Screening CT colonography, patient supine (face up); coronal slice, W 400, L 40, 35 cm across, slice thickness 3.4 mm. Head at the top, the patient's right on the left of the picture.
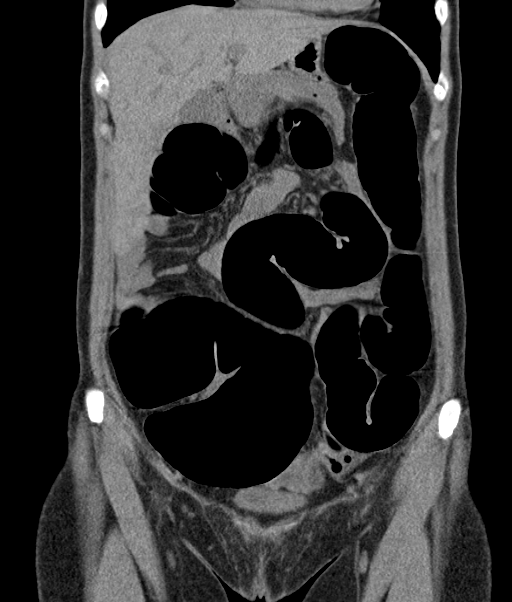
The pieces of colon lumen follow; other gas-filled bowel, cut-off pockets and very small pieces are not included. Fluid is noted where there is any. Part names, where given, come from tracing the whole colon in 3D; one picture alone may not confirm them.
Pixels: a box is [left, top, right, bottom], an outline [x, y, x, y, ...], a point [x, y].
The open lumen of the colon shows in 8 places.
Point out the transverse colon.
Transverse colon running into the right colic (hepatic) flexure, on the patient's right, [154, 124, 245, 212], 3.3 cm wide; near the midline, [287, 112, 329, 166], 2.6 cm wide; splenic flexure running into the transverse colon, on the patient's left, outline [344, 27, 372, 29, 391, 37, 417, 70, 417, 87, 406, 107, 414, 132, 417, 231, 407, 245, 395, 240, 395, 228, 377, 211, 359, 171, 355, 114, 363, 97, 375, 95, 377, 90, 359, 92, 353, 84, 359, 79, 357, 75, 342, 82, 326, 66, 329, 36], 4.1 cm wide; on the patient's left, [364, 256, 428, 371], 2.8 cm wide.
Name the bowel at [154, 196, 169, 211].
Right colic (hepatic) flexure running into the ascending colon, 0.6 cm wide.
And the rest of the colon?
Ascending colon running into the cecum, on the patient's right, [111, 299, 311, 486], 6.8 cm wide.
Sigmoid colon, across the midline, outline [332, 194, 359, 200, 380, 228, 386, 252, 378, 270, 355, 284, 318, 286, 294, 277, 271, 252, 267, 260, 289, 282, 300, 306, 300, 318, 294, 323, 283, 323, 234, 300, 225, 286, 224, 258, 234, 235, 249, 224, 274, 216, 305, 217, 334, 239, 337, 251, 343, 250, 344, 242, 351, 243, 347, 233, 325, 223, 324, 203], 3.7 cm wide.
Sigmoid colon near the descending colon, on the patient's left, outline [343, 312, 354, 324, 358, 354, 355, 360, 362, 361, 374, 377, 373, 388, 363, 405, 363, 422, 368, 426, 374, 423, 372, 405, 383, 379, 401, 376, 416, 386, 412, 421, 395, 441, 381, 448, 353, 448, 342, 442, 328, 424, 328, 384, 321, 375, 316, 346, 326, 323], 3.0 cm wide.